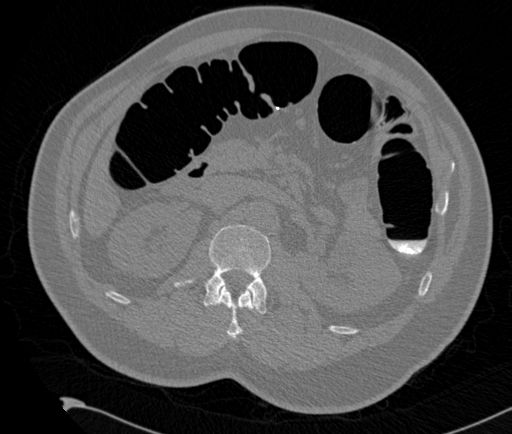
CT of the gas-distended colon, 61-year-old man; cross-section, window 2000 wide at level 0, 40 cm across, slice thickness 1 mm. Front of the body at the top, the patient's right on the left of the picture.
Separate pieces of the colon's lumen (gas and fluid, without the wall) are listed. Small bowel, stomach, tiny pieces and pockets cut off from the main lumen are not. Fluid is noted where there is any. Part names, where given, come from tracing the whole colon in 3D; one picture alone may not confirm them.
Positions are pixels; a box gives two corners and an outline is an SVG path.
The fluid lies against the posterior wall of the bowel, so the patient is supine (lying on the back).
The slice lies about 9 cm above the iliac crests. Colon lumen: 4 pieces.
1. Ascending colon near the right colic (hepatic) flexure, on the patient's right: outline M116 152L136 172L144 182V185L136 188H127L120 185L114 179L110 170V162Z; 1.6 cm wide.
2. Transverse colon running into the right colic (hepatic) flexure, across the midline: outline M261 42L297 43L311 51L317 64L310 91L284 106L261 92L271 112L263 117L257 112L255 118L244 115L235 99V113L223 106L225 120L215 115L221 123L217 132L199 126L210 137L201 152L190 147L186 164L150 181L116 141L129 108L138 103L147 109L141 99L158 83L172 94L166 79L178 68H193L201 84L198 69L213 60H224L230 72L235 61L253 93V76L239 54Z; 5.1 cm wide.
3. Transverse colon, on the patient's left: x1=318 y1=75 x2=371 y2=142; 4.0 cm wide.
4. Descending colon, on the patient's left: x1=378 y1=139 x2=431 y2=255; 4.1 cm wide; fluid fills about 10%, tagged bright, near 680 HU, up to 14 mm deep, fluid at x1=389 y1=238 x2=426 y2=255.
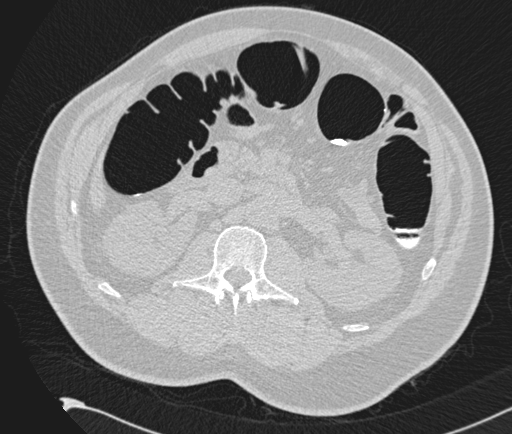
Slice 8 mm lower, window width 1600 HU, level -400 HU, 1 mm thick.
The open lumen of the colon shows in 5 places.
1. Right colic (hepatic) flexure running into the ascending colon, on the patient's right: outline M219 71L228 75L233 88L237 77L242 94L231 92L227 97L221 96L220 107L211 110L215 117L210 124L203 118L198 120L207 130L204 144L196 149L189 139L191 156L184 163L178 157L175 160L179 170L163 184L131 194L114 189L106 179L104 161L118 123L130 112L129 108L144 101L158 114L160 111L147 99L157 86L166 85L181 100L171 84L177 75L192 74L206 92L207 77L210 75L217 82Z; 5.3 cm wide.
2. Transverse colon, on the patient's left: x1=237 y1=41 x2=318 y2=108; 4.3 cm wide.
3. Transverse colon, on the patient's left: x1=318 y1=74 x2=383 y2=139; 4.8 cm wide; gas-filled; some tagged residue lies along the wall.
4. Descending colon, on the patient's left: x1=377 y1=135 x2=431 y2=228; 3.8 cm wide; gas, with bright residue at its wall.
5. Descending colon, on the patient's left: x1=398 y1=234 x2=417 y2=247; 0.9 cm wide; 90% of it is fluid, contrast-tagged, about 540 HU, up to 9 mm deep, fluid at x1=398 y1=236 x2=417 y2=247.
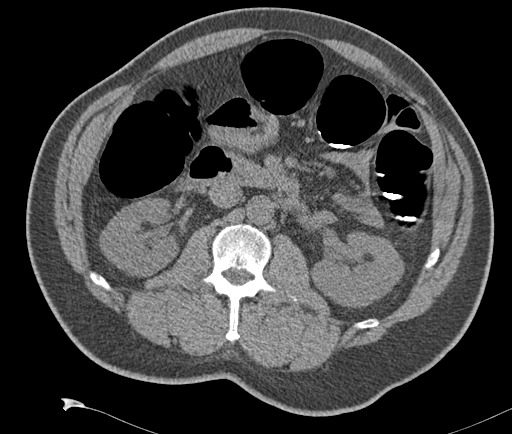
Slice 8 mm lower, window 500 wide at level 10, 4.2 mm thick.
The open lumen of the colon shows in 4 places.
1. Right colic (hepatic) flexure running into the ascending colon, on the patient's right: x1=101 y1=93 x2=197 y2=196; 5.6 cm wide.
2. Transverse colon, on the patient's left: x1=244 y1=40 x2=322 y2=113; 4.9 cm wide.
3. Transverse colon, on the patient's left: x1=317 y1=76 x2=384 y2=144; 4.5 cm wide; gas-filled; some tagged residue lies along the wall.
4. Descending colon, on the patient's left: outline M395 131L407 133L431 154L429 165L415 171L417 176L422 177L421 197L418 200L420 204L416 215L397 213L393 205L394 201L412 200V195L383 190L379 182L380 178L386 176L385 172L378 171L379 147L383 139Z; 3.4 cm wide; gas-filled; some tagged residue lies along the wall.